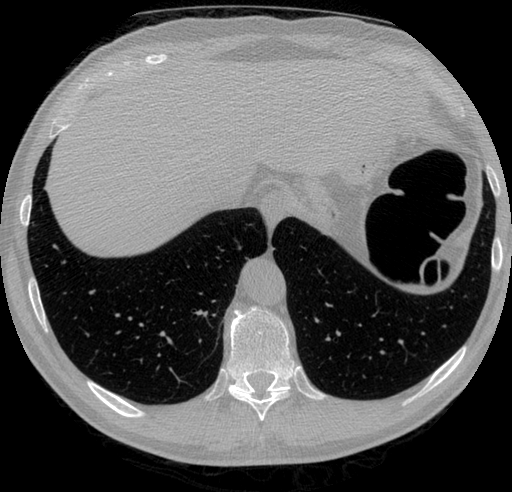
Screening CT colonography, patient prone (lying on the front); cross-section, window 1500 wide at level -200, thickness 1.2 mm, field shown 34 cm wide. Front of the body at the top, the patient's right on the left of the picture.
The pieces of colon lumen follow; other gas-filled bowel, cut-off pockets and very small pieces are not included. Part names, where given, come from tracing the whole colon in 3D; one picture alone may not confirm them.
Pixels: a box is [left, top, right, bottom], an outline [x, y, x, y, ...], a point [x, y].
Level: about 17 cm above the top of the iliac crests. The open lumen of the colon shows in 2 places.
Descending colon running into the left colic (splenic) flexure, on the patient's left, at [366, 150, 465, 282]: 4.1 cm wide, no fluid. Descending colon, on the patient's left, at [424, 261, 436, 284]: 0.9 cm wide, gas-filled, no fluid.
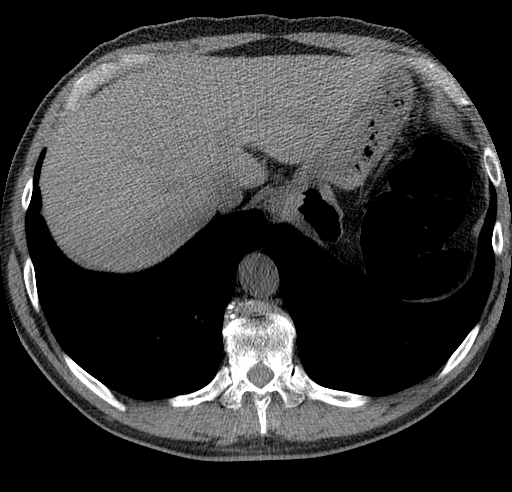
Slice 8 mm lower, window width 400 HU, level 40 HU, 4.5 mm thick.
2 separate pieces of colon lumen.
Descending colon running into the left colic (splenic) flexure, on the patient's left, at outline [425, 141, 438, 141, 457, 150, 464, 159, 469, 183, 461, 198, 436, 190, 425, 193, 433, 200, 460, 205, 462, 215, 444, 236, 421, 222, 422, 229, 439, 239, 441, 245, 417, 250, 413, 259, 421, 262, 425, 255, 443, 252, 456, 280, 437, 293, 398, 295, 376, 284, 368, 273, 363, 224, 369, 209, 382, 195, 395, 194, 412, 201, 419, 198, 394, 188, 391, 175, 402, 163, 423, 160, 424, 150, 415, 153]: 3.9 cm wide, gas-filled, no fluid. Descending colon, on the patient's left, at [453, 254, 463, 274]: 0.5 cm wide, filled with gas.
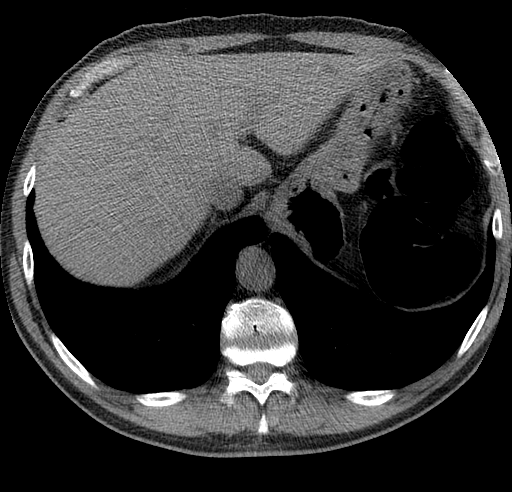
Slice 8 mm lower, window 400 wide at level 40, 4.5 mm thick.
The open lumen of the colon shows in 2 places.
Descending colon running into the left colic (splenic) flexure, on the patient's left, at [361, 199, 477, 305]: 3.7 cm wide, filled with gas. Left colic (splenic) flexure running into the transverse colon, on the patient's left, at [399, 121, 472, 205]: 3.1 cm wide, gas only.